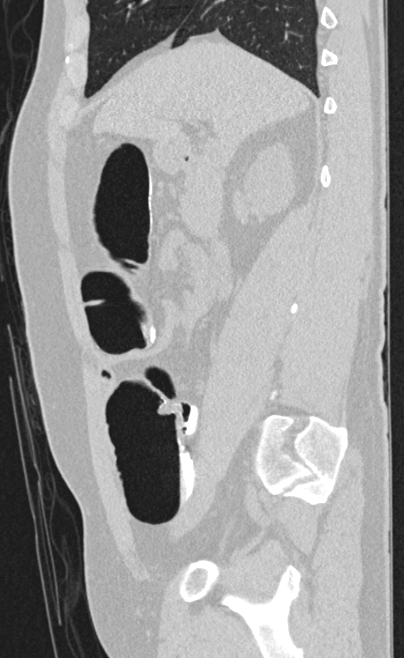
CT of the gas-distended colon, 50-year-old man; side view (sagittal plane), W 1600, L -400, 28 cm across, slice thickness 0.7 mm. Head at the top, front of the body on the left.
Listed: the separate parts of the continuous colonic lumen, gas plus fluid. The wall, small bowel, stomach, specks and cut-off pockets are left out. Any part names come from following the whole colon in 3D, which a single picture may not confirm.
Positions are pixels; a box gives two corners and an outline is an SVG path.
Patient supine: fluid settles along the back wall.
The plane lies 4 cm right of the midline. The open lumen of the colon shows in 4 places.
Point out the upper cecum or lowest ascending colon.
Outline M152 368L161 370L168 376L174 393L172 397H168L160 389L157 388L147 377L146 372Z, 1.1 cm wide, gas only.
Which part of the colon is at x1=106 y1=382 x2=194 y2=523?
Cecum, 4.9 cm wide, 10% of it is fluid, contrast-tagged, about 720 HU, up to 12 mm deep, fluid at x1=178 y1=444 x2=194 y2=504.
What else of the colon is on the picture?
Transverse colon, x1=81 y1=272 x2=145 y2=353, 3.3 cm wide, no fluid.
Transverse colon running into the right colic (hepatic) flexure, x1=95 y1=143 x2=151 y2=263, 3.7 cm wide, under 5% fluid, tagged (410 HU), up to 3 mm deep, fluid at x1=148 y1=182 x2=151 y2=207.